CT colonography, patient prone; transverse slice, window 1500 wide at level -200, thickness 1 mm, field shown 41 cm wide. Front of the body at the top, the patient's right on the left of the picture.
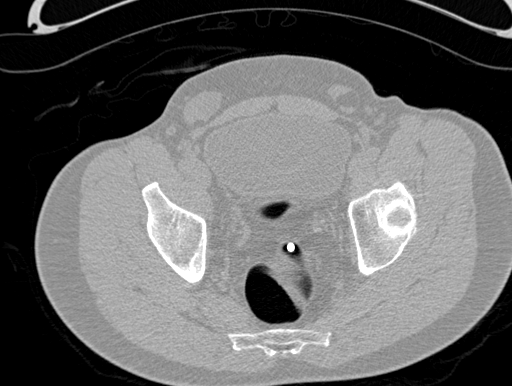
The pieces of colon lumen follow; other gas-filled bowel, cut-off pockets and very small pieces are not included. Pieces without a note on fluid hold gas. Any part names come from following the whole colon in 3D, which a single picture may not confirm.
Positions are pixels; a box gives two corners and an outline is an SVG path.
Height: about 12 cm below the top of the iliac crests. Colon lumen: 2 pieces.
Rectum, near the midline, at outline M254 268H258L263 274L270 277L285 292L298 313L294 320L268 322L254 313L246 296L247 277Z: 2.9 cm wide. Sigmoid colon near the rectum, near the midline, at x1=266 y1=204 x2=286 y2=216: 0.9 cm wide.